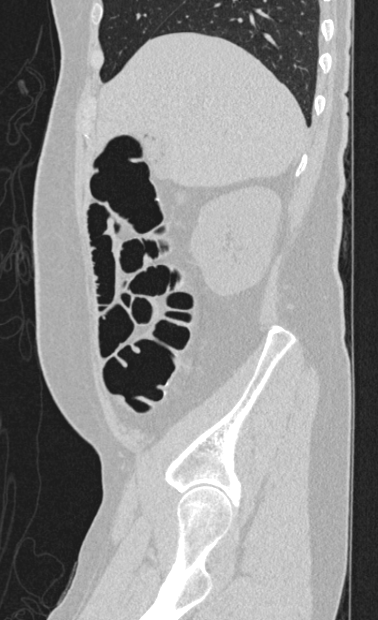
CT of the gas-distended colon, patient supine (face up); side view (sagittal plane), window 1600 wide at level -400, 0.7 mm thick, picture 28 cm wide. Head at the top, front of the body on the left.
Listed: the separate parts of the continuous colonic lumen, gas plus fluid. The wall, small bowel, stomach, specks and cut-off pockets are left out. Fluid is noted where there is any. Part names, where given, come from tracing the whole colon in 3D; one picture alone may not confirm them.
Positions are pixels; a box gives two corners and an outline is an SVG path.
The plane lies 7 cm right of the midline. The open lumen of the colon shows in 5 places.
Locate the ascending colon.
Outline M120 136L131 137L138 143L141 155L127 160L143 162L147 166V178L155 193L153 200L162 217L159 223L142 233L107 200L97 199L90 187L92 177L99 172L94 166L95 160L112 139Z, 3.5 cm wide; x1=153 y1=321 x2=188 y2=349, 1.6 cm wide; x1=166 y1=312 x2=190 y2=321, 0.6 cm wide; x1=167 y1=293 x2=192 y2=308, 1.2 cm wide.
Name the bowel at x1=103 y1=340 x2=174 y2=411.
Upper cecum or lowest ascending colon, 2.8 cm wide.